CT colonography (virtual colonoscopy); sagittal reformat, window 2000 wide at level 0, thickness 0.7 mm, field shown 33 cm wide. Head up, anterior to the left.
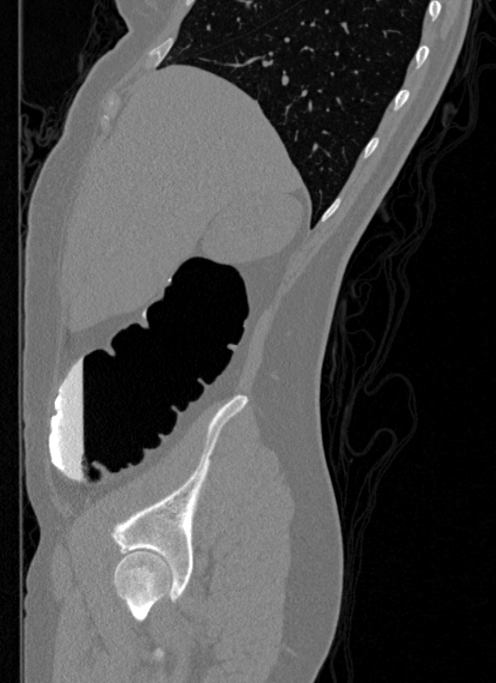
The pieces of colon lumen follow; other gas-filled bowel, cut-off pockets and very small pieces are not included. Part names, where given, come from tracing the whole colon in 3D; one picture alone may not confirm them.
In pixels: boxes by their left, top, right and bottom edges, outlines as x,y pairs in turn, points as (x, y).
Patient prone: fluid settles along the front wall.
The plane lies 8 cm right of the midline. The open lumen of the colon shows in one place.
| Part | Place | Width | Content |
| --- | --- | --- | --- |
| ascending colon near the cecum | outline (192,258,231,266,243,282,248,311,238,342,226,345,232,352,225,367,208,384,197,377,202,391,184,409,169,406,175,412,170,432,157,434,158,445,143,447,139,462,127,462,111,471,98,459,90,463,87,459,54,460,51,418,57,411,59,387,69,371,82,356,96,350,114,357,113,338,131,325,147,330,148,308,163,299,174,274) | 6.9 cm | about 10% fluid, tagged (650 HU), up to 24 mm deep, fluid at (l=51, t=356, r=86, b=460) |